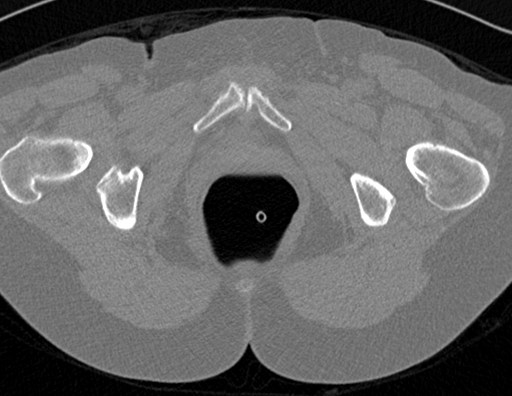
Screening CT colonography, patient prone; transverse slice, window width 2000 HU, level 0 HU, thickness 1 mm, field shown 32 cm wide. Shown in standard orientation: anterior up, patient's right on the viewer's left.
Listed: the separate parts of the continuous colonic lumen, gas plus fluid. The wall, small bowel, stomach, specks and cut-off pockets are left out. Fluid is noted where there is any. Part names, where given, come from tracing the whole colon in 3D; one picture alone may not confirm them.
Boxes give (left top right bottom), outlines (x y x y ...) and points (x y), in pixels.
Level: about 16 cm below the iliac crests. The open lumen of the colon shows in one place.
1. Rectum, near the midline: (204 177 297 262); 4.9 cm wide.